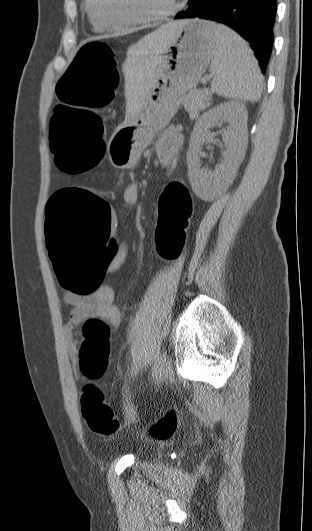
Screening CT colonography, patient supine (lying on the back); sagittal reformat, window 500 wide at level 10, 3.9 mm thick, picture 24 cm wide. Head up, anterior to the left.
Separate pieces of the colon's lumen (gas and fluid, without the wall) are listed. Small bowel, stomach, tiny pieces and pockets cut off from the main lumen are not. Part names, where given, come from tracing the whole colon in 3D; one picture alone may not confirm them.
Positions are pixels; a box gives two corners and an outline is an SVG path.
The plane lies 5 cm left of the midline. The open lumen of the colon shows in 7 places.
Transverse colon at x1=45 y1=188 x2=113 y2=293: 5.0 cm wide, no fluid. Transverse colon at x1=50 y1=107 x2=103 y2=172: 3.5 cm wide, filled with gas. Transverse colon at x1=56 y1=43 x2=117 y2=105: 3.5 cm wide, gas only. Sigmoid colon at x1=80 y1=320 x2=108 y2=373: 2.1 cm wide, gas only. Sigmoid colon at outline M89 387L99 393L101 396L100 403L110 409L112 413L109 418L110 421L112 423H116V427L113 430L109 432H100L90 427L82 410V397Z: 1.9 cm wide, gas only. Sigmoid colon at outline M171 414L174 415V428L168 434L165 435L155 434L154 429L162 421H164L166 417Z: 1.1 cm wide, gas only. Descending colon at x1=156 y1=183 x2=190 y2=258: 2.5 cm wide, gas-filled, no fluid.